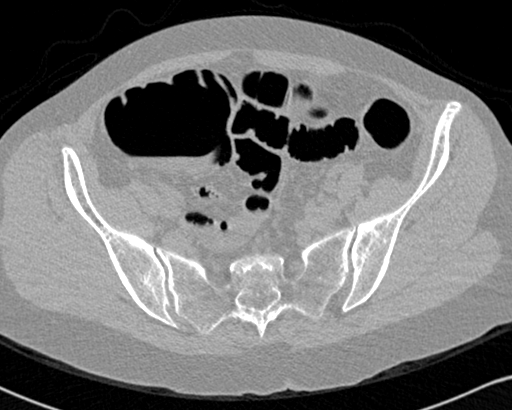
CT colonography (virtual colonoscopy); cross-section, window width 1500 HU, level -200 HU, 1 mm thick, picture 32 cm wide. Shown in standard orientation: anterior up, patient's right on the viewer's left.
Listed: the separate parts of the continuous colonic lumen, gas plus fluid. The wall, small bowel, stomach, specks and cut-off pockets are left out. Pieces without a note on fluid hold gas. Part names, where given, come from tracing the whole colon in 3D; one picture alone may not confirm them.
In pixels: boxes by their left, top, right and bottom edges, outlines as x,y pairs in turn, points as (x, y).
The fluid lies against the posterior wall of the bowel, so the patient is supine (face up).
Height: about 8 cm below the top of the iliac crests. The open lumen of the colon shows in 3 places.
Cecum near the ascending colon, on the patient's right, at (l=105, t=70, r=230, b=174): 5.5 cm wide, 10% of it is fluid, untagged (10 HU), up to 12 mm deep, fluid at (l=129, t=155, r=205, b=174). Transverse colon, near the midline, at (l=243, t=72, r=287, b=106): 1.8 cm wide. Sigmoid colon near the descending colon, on the patient's left, at (l=364, t=99, r=408, b=147): 2.5 cm wide.